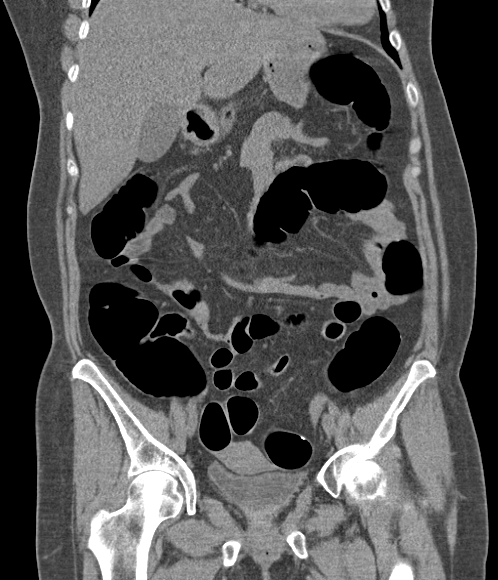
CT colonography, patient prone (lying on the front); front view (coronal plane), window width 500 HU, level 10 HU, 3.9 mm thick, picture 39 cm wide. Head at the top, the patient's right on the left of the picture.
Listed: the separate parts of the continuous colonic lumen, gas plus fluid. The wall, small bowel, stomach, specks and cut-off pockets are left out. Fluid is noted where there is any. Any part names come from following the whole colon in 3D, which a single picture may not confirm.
Boxes give (left top right bottom), outlines (x y x y ...) and points (x y), in pixels.
9 separate pieces of colon lumen.
1. Cecum near the ascending colon, on the patient's right: outline (100 285 118 286 127 290 131 298 147 301 154 307 154 321 135 346 140 348 162 338 180 343 203 375 203 385 197 391 156 395 125 374 117 364 120 358 107 353 92 330 90 310 108 310 111 306 109 302 91 305 91 294); 4.1 cm wide.
2. Transverse colon near the hepatic flexure, on the patient's right: outline (139 175 149 179 153 187 148 202 139 207 142 213 140 229 134 228 134 234 129 237 125 232 122 236 125 242 121 249 115 255 103 256 98 252 93 240 94 219 106 211 105 208 115 196 121 197 121 191 128 188 129 182); 2.8 cm wide.
3. Sigmoid colon, on the patient's right: (201 404 229 449); 2.1 cm wide.
4. Sigmoid colon, near the midline: (228 398 256 432); 2.1 cm wide.
5. Transverse colon, on the patient's left: outline (334 161 369 163 384 179 381 198 369 207 360 202 355 211 338 204 334 211 328 211 318 207 309 191 300 187 298 190 309 205 295 230 286 230 279 224 279 239 258 234 258 207 278 176 292 168 307 170); 3.5 cm wide.
6. Sigmoid colon, on the patient's left: (267 433 310 467); 2.5 cm wide.
7. Left colic (splenic) flexure running into the transverse colon, on the patient's left: outline (341 56 367 66 382 86 387 98 387 117 382 128 379 128 380 124 372 124 360 116 354 107 354 99 341 102 327 96 321 89 316 77 317 70 327 60); 3.5 cm wide.
8. Junction of the sigmoid and descending colon, on the patient's left: outline (372 319 384 320 395 329 398 342 394 353 374 378 362 385 343 389 332 379 331 367 346 348 350 336 359 332); 3.5 cm wide.
9. Descending colon, on the patient's left: (384 243 420 292); 2.8 cm wide.